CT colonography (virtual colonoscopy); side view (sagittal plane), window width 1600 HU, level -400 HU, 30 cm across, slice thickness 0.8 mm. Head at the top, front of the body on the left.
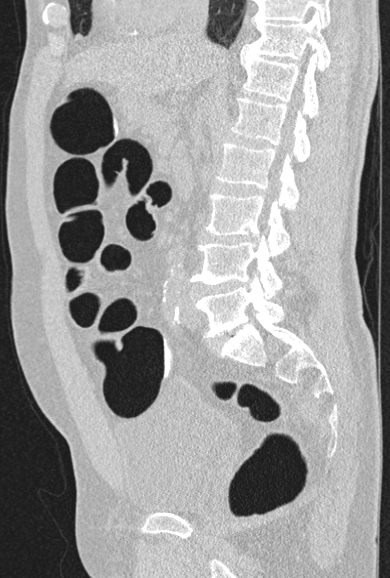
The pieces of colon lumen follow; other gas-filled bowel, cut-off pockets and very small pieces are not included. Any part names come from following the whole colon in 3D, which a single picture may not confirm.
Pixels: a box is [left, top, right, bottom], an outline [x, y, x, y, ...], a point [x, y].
Patient supine (lying on the back): fluid settles along the posterior wall.
The plane lies 1 cm right of the midline. 7 separate pieces of colon lumen.
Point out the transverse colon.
[51, 88, 113, 154], 4.2 cm wide, gas-filled; some tagged residue lies along the wall.
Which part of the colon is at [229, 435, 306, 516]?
Rectum, 4.6 cm wide, no fluid.
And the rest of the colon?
Sigmoid colon, [54, 158, 98, 212], 3.3 cm wide, no fluid.
Sigmoid colon, [59, 210, 103, 261], 3.0 cm wide, gas only.
Cecum, [95, 327, 170, 417], 4.2 cm wide, fluid fills about 5%, contrast-tagged, about 670 HU, up to 6 mm deep, fluid at [163, 338, 170, 376].
Sigmoid colon near the rectum, [215, 382, 235, 398], 1.1 cm wide, no fluid.
Upper rectum or lowest sigmoid colon, outline [246, 384, 254, 386, 265, 393, 278, 406, 278, 415, 276, 417, 270, 420, 257, 419, 251, 414, 249, 406, 239, 404, 238, 396, 240, 389], 1.9 cm wide, filled with gas.